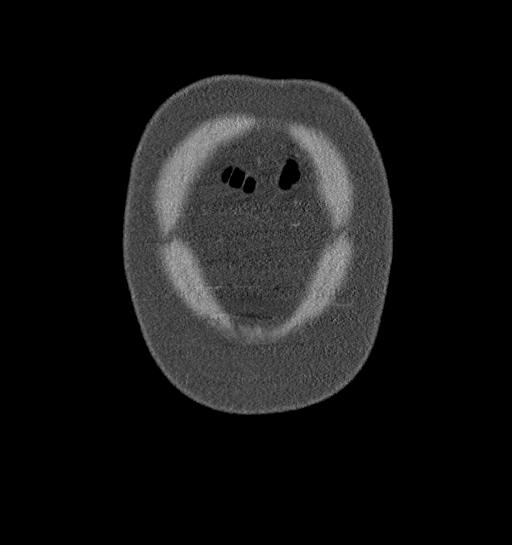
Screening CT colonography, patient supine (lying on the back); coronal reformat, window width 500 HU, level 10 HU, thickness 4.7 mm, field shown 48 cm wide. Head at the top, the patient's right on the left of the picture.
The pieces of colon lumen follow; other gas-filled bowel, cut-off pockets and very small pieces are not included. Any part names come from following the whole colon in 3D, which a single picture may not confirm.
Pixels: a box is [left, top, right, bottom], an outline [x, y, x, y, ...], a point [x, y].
One piece of colon lumen.
1. Transverse colon, on the patient's left: [285, 167, 295, 179]; 0.9 cm wide; no fluid.